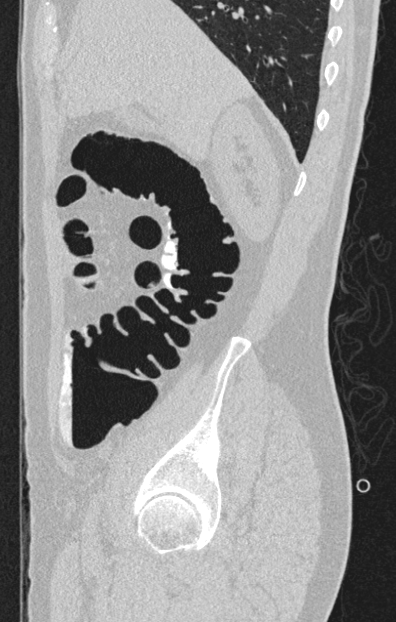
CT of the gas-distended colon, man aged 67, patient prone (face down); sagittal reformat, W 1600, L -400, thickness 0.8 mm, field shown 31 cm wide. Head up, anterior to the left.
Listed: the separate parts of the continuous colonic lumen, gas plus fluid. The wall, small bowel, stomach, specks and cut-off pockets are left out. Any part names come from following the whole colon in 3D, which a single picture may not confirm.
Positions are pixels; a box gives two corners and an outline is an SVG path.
The plane lies 8 cm right of the midline. The open lumen of the colon shows in one place.
Stretch from the right colic (hepatic) flexure to the cecum at outline M99 131L157 143L194 167L208 201L230 226L233 234L221 242L236 244L238 261L231 273L211 274L231 279L227 290L216 291L222 299L203 301L215 306L213 315L203 318L191 308L192 323L168 317L189 336L178 345L163 333L179 359L176 366L165 368L149 353L146 358L159 371L150 377L138 367L136 374L98 361L106 372L151 382L157 394L138 417L127 424L117 421L98 443L80 448L62 435L58 416L72 331L89 347L88 326L100 335L101 318L111 315L112 325L127 336L117 315L122 307H132L140 320L154 325L137 305L139 297H149L168 315L155 293L166 289L178 303L189 294L163 281L165 246L179 239L168 228L171 208L156 202L152 191L147 198L116 187L110 191L73 166L79 142Z: 5.0 cm wide, 5% of it is fluid, tagged bright, near 250 HU, up to 12 mm deep, fluid at x1=162 y1=240 x2=179 y2=287 and x1=58 y1=344 x2=73 y2=442.